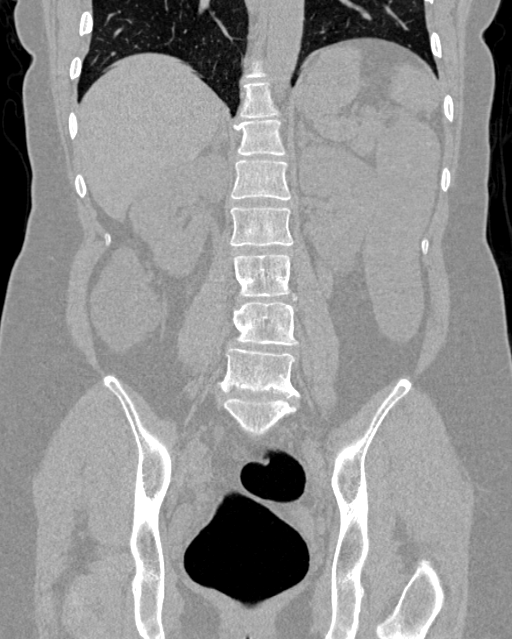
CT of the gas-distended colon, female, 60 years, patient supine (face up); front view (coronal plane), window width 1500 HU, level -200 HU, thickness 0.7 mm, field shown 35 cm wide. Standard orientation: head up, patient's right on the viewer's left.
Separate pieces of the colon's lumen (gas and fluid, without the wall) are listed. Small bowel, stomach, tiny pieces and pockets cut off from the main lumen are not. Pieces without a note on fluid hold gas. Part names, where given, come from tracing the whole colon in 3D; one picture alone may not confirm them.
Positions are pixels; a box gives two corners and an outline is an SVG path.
4 separate pieces of colon lumen.
1. Ascending colon, on the patient's right: x1=93 y1=248 x2=161 y2=352; 4.1 cm wide; filled with fluid, not tagged, about 30 HU.
2. Rectum, across the midline: x1=184 y1=494 x2=308 y2=603; 6.4 cm wide.
3. Rectosigmoid region, near the midline: x1=241 y1=453 x2=304 y2=501; 2.9 cm wide.
4. Descending colon, on the patient's left: x1=362 y1=102 x2=441 y2=340; 4.2 cm wide; fluid-filled, almost no gas, untagged (40 HU).